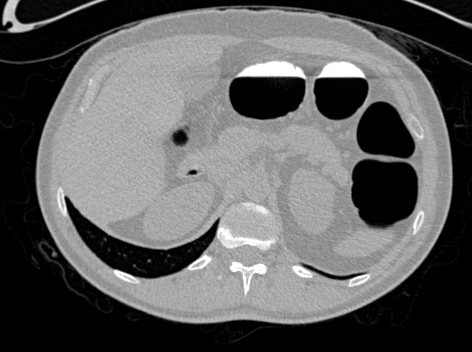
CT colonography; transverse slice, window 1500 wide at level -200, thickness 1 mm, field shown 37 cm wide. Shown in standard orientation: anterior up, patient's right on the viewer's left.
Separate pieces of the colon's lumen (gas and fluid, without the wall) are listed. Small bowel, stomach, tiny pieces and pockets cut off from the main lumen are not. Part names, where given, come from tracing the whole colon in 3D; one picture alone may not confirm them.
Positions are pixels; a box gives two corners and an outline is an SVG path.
Position: prone (lying on the front), as the fluid layers on the front side.
Level: about 13 cm above the top of the iliac crests. The open lumen of the colon shows in 5 places.
1. Colonic loop, on the patient's right: x1=174 y1=131 x2=186 y2=142; 0.7 cm wide; gas only.
2. Colonic loop, near the midline: x1=230 y1=61 x2=305 y2=118; 4.3 cm wide; 25% of it is fluid, tagged bright, near 710 HU, up to 16 mm deep, fluid at x1=236 y1=61 x2=305 y2=80.
3. Colonic loop, on the patient's left: x1=314 y1=62 x2=367 y2=118; 4.0 cm wide; 25% of it is fluid, tagged bright, near 770 HU, up to 14 mm deep, fluid at x1=316 y1=62 x2=364 y2=79.
4. Colonic loop, on the patient's left: x1=352 y1=160 x2=416 y2=225; 4.7 cm wide; no fluid.
5. Colonic loop, on the patient's left: x1=357 y1=102 x2=413 y2=157; 3.5 cm wide; filled with gas.
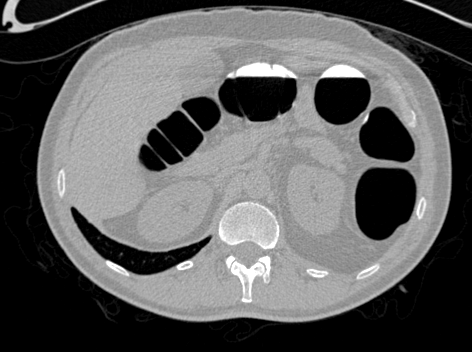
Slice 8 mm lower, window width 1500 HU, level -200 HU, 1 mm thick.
The open lumen of the colon shows in 8 places.
1. Colonic loop, on the patient's right: outline M143 145L148 147L157 156L164 165V168L159 170L151 169L144 164L140 158L141 148Z; 1.2 cm wide; filled with gas.
2. Colonic loop, on the patient's right: outline M153 129H155L170 144L181 157V160L169 163L156 152L148 141L149 133Z; 1.2 cm wide; no fluid.
3. Colonic loop, on the patient's right: outline M177 111L182 113L202 136V139L197 146L188 155H184L157 125Z; 2.2 cm wide; no fluid.
4. Colonic loop, on the patient's right: outline M200 97L211 100L219 111V117L217 121L206 130L202 129L187 110L182 106L184 102Z; 2.1 cm wide; no fluid.
5. Colonic loop, near the midline: x1=219 y1=63 x2=295 y2=120; 4.1 cm wide; 25% of it is fluid, tagged (700 HU), up to 13 mm deep, fluid at x1=227 y1=63 x2=295 y2=79.
6. Colonic loop, on the patient's left: x1=315 y1=65 x2=369 y2=123; 4.1 cm wide; fluid fills about 20%, tagged (760 HU), up to 11 mm deep, fluid at x1=321 y1=65 x2=364 y2=78.
7. Colonic loop, on the patient's left: x1=356 y1=168 x2=415 y2=239; 4.6 cm wide; no fluid.
8. Colonic loop, on the patient's left: x1=360 y1=107 x2=413 y2=161; 3.4 cm wide; gas only.
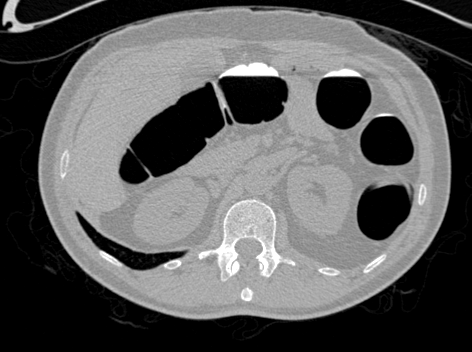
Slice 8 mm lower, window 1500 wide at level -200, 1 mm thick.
The open lumen of the colon shows in 5 places.
1. Colonic loop, on the patient's right: outline M207 83L214 92L223 125L211 136H205L203 147L171 171L154 176L137 157L148 176L139 182L125 180L120 174L121 162L127 149L137 156L130 145L134 138L155 116Z; 4.3 cm wide; no fluid.
2. Colonic loop, near the midline: x1=219 y1=63 x2=287 y2=123; 4.5 cm wide; fluid fills about 20%, tagged (730 HU), up to 13 mm deep, fluid at x1=221 y1=63 x2=280 y2=78.
3. Colonic loop, on the patient's left: x1=317 y1=69 x2=370 y2=128; 4.0 cm wide; 10% of it is fluid, tagged bright, near 760 HU, up to 8 mm deep, fluid at x1=324 y1=69 x2=360 y2=78.
4. Colonic loop, on the patient's left: x1=358 y1=185 x2=410 y2=239; 3.5 cm wide; filled with gas.
5. Colonic loop, on the patient's left: x1=361 y1=117 x2=412 y2=164; 3.6 cm wide; gas, with bright residue at its wall.